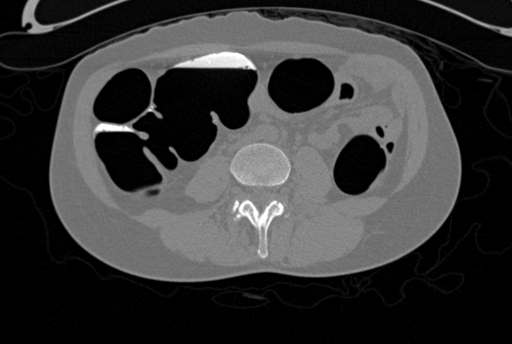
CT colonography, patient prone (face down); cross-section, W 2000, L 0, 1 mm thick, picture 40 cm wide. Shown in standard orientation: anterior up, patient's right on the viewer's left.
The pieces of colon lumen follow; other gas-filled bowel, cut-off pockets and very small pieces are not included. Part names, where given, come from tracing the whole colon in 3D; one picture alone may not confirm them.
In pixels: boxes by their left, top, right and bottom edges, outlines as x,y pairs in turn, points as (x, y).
The slice lies about 2 cm above the top of the iliac crests. Colon lumen: 3 pieces.
1. Stretch from the transverse colon to the cecum-ascending junction, on the patient's right: outline (226,51,248,58,256,74,246,99,248,116,244,124,230,128,210,110,216,131,204,153,186,160,169,145,176,165,167,168,143,145,141,150,160,175,160,181,132,190,118,186,95,144,98,124,107,121,94,113,101,90,122,71,138,69,145,74,150,86,147,106,127,121,106,122,125,126,147,140,149,134,133,124,149,112,163,118,155,109,157,80,180,63); 4.6 cm wide; about 10% fluid, tagged bright, near 850 HU, up to 16 mm deep, fluid at (l=175, t=51, r=254, b=70) and (l=96, t=122, r=130, b=133).
2. Transverse colon, on the patient's left: (l=268, t=59, r=333, b=112); 4.0 cm wide; filled with gas.
3. Descending colon, on the patient's left: (l=334, t=135, r=385, b=193); 3.3 cm wide; gas only.